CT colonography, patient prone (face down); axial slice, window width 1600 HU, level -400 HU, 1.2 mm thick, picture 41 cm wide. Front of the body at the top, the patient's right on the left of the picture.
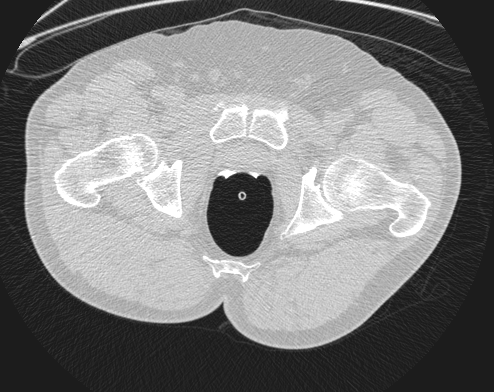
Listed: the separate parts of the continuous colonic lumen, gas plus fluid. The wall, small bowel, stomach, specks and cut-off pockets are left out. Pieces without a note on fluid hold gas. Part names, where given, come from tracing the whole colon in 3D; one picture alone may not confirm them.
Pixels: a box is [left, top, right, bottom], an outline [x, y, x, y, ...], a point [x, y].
Height: about 16 cm below the top of the iliac crests. One piece of colon lumen.
Rectum, near the midline, at [207, 170, 272, 255]: 5.3 cm wide, under 5% fluid, tagged bright, near 790 HU, up to 8 mm deep, fluid at [219, 170, 237, 178].